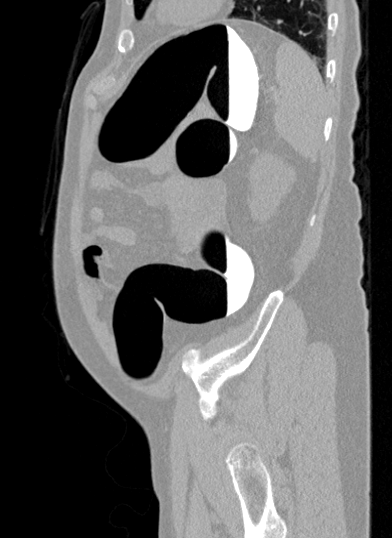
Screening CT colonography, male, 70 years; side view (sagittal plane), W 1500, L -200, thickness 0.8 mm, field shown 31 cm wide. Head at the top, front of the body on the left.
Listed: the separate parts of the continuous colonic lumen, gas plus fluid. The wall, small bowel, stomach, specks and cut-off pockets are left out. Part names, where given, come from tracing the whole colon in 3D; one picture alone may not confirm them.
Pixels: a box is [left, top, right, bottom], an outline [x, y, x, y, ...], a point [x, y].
The fluid lies against the back wall of the bowel, so the patient is supine (lying on the back).
The plane lies 10 cm left of the midline. Colon lumen: 2 pieces.
1. Loop of colon: outline [213, 25, 228, 26, 234, 31, 249, 49, 258, 75, 251, 125, 225, 126, 232, 130, 236, 140, 230, 162, 213, 174, 192, 176, 177, 161, 177, 140, 191, 124, 206, 119, 222, 124, 227, 121, 208, 96, 216, 65, 209, 70, 192, 108, 152, 153, 119, 162, 107, 159, 99, 148, 105, 118, 145, 61, 165, 43]; 5.0 cm wide; about 20% fluid, tagged (1010 HU), up to 27 mm deep, fluid at [224, 26, 258, 126] and [226, 128, 236, 163].
2. Loop of colon: outline [215, 233, 244, 251, 251, 261, 253, 280, 245, 301, 228, 315, 193, 323, 171, 318, 154, 296, 162, 314, 160, 355, 150, 374, 128, 374, 120, 361, 113, 327, 115, 304, 127, 278, 148, 264, 168, 264, 194, 272, 207, 270, 224, 278, 225, 273, 203, 256, 206, 239]; 4.0 cm wide; about 15% fluid, contrast-tagged, about 1050 HU, up to 24 mm deep, fluid at [223, 239, 253, 315].